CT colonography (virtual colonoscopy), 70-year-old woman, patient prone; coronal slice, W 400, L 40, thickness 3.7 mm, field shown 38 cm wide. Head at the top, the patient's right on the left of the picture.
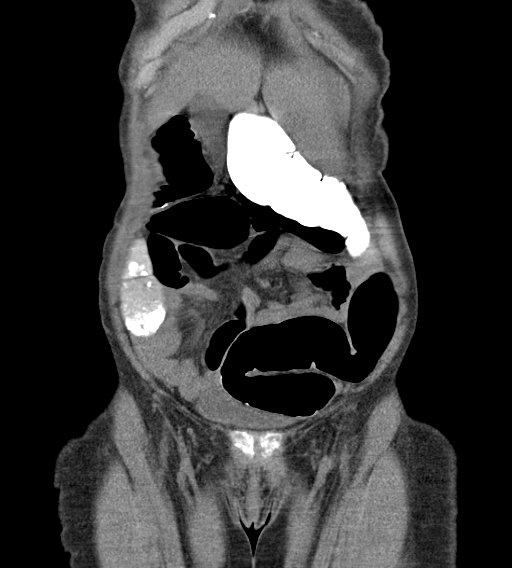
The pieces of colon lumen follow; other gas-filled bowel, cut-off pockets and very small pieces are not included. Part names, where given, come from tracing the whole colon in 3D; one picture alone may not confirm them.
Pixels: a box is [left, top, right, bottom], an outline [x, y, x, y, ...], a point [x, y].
The open lumen of the colon shows in 5 places.
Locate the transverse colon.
On the patient's right, [148, 198, 246, 246], 3.5 cm wide, no fluid; on the patient's right, outline [176, 116, 182, 117, 187, 123, 187, 128, 192, 133, 191, 138, 197, 144, 197, 156, 208, 169, 211, 178, 206, 188, 157, 205, 160, 201, 158, 194, 162, 193, 165, 186, 173, 186, 175, 183, 167, 174, 169, 168, 164, 162, 164, 157, 170, 155, 162, 152, 154, 140, 160, 129], 2.6 cm wide, no fluid; near the midline, outline [249, 110, 260, 112, 277, 140, 292, 153, 338, 177, 364, 228, 365, 242, 361, 247, 352, 248, 347, 237, 335, 230, 305, 225, 268, 204, 255, 202, 238, 187, 228, 164, 229, 122], 4.7 cm wide, fluid-filled, almost no gas, contrast-tagged, about 1420 HU.
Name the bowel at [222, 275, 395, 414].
Sigmoid colon, 4.7 cm wide, under 5% fluid, not tagged, about 0 HU, fluid at [245, 369, 291, 377].
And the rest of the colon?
Cecum, on the patient's right, outline [137, 241, 140, 241, 149, 255, 152, 261, 151, 276, 169, 296, 167, 305, 171, 309, 157, 331, 142, 337, 128, 328, 122, 293, 129, 251], 3.3 cm wide, filled with fluid, near 180 HU.